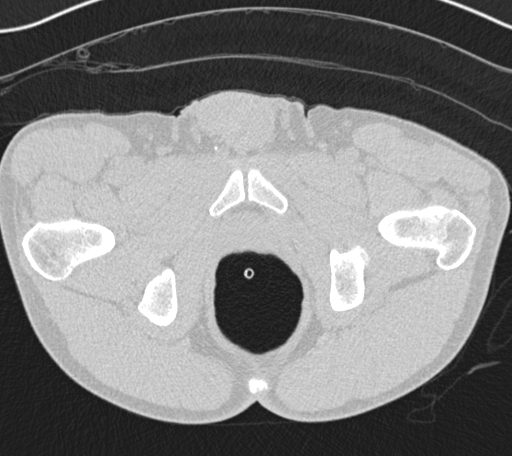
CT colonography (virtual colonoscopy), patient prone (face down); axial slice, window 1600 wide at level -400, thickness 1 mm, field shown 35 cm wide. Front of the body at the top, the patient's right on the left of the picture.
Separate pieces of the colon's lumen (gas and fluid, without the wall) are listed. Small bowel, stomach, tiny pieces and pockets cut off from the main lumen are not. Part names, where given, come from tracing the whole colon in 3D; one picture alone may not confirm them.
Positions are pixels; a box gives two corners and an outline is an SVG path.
Height: about 18 cm below the top of the iliac crests. The open lumen of the colon shows in one place.
1. Rectum, near the midline: x1=215 y1=252 x2=302 y2=352; 5.8 cm wide; gas-filled, no fluid.